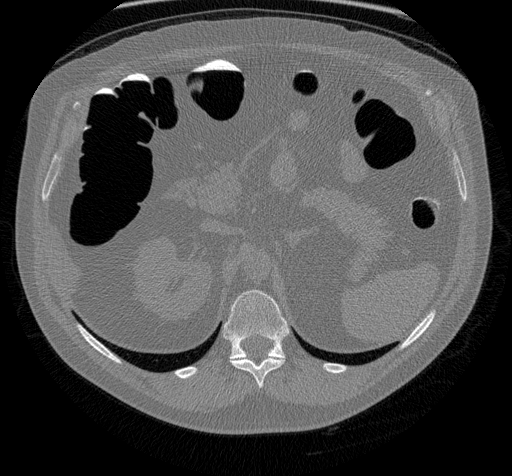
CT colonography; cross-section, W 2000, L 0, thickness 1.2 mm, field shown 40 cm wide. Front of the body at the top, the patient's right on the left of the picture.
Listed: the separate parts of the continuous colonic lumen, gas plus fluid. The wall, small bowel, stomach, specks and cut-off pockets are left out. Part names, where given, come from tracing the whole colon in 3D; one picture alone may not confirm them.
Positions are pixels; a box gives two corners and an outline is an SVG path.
The fluid lies against the front wall of the bowel, so the patient is prone (face down).
Level: about 15 cm above the top of the iliac crests. The open lumen of the colon shows in 5 places.
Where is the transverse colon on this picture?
Transverse colon running into the hepatic flexure, on the patient's right, outline M132 74L148 78L152 95L154 80L161 77L168 81L176 121L171 127L161 128L157 115L155 124L143 110L137 113L152 129L147 142H135L149 149L151 155L149 189L135 203L139 208L132 219L109 239L83 244L71 235L70 217L75 196L87 183L80 176V159L85 154L83 134L92 127L87 119L93 93L108 88L117 99L115 89L121 90L122 79Z, 5.2 cm wide, under 5% fluid, tagged (970 HU), up to 8 mm deep, fluid at x1=122 y1=74 x2=148 y2=83 and x1=93 y1=88 x2=113 y2=95; on the patient's right, x1=188 y1=60 x2=243 y2=119, 3.1 cm wide, 15% of it is fluid, contrast-tagged, about 990 HU, up to 11 mm deep, fluid at x1=194 y1=60 x2=239 y2=73; on the patient's left, x1=294 y1=70 x2=316 y2=93, 1.6 cm wide, gas-filled, no fluid; on the patient's left, x1=355 y1=99 x2=414 y2=168, 3.0 cm wide, no fluid.
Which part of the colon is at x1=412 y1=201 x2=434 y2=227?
Descending colon, 1.5 cm wide, gas-filled; some tagged residue lies along the wall.
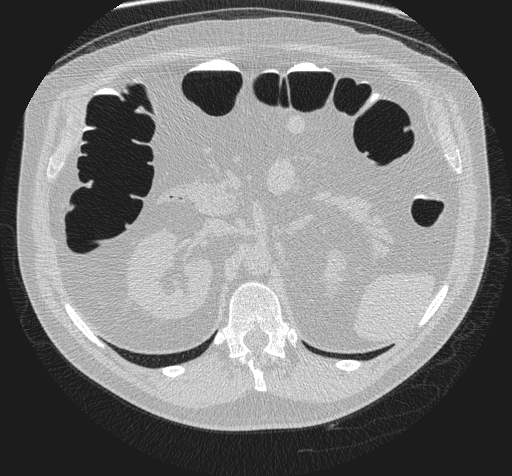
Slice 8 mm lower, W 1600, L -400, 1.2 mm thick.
The open lumen of the colon shows in 7 places.
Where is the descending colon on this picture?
On the patient's left, x1=412 y1=199 x2=443 y2=225, 1.9 cm wide, gas, with bright residue at its wall.
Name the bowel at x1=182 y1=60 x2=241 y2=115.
Transverse colon, 3.7 cm wide, fluid fills about 20%, contrast-tagged, about 970 HU, up to 10 mm deep, fluid at x1=190 y1=60 x2=237 y2=72.
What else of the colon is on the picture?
Transverse colon running into the hepatic flexure, on the patient's right, outline M136 84L151 111L142 104L133 111L147 115L154 129L148 141L130 140L151 150L150 187L143 196L128 194L142 205L121 232L93 239L97 246L88 251H74L65 220L76 207L71 197L94 182L82 181L78 168L79 157L88 155L81 151L88 143L83 134L97 128L86 123L88 104L102 89L115 91L123 102L122 94L129 95L128 87Z, 4.4 cm wide, under 5% fluid, contrast-tagged, about 940 HU, up to 7 mm deep, fluid at x1=92 y1=89 x2=117 y2=97.
Transverse colon, near the midline, x1=254 y1=70 x2=287 y2=106, 1.9 cm wide, no fluid.
Transverse colon, on the patient's left, x1=288 y1=63 x2=333 y2=111, 3.1 cm wide, about 15% fluid, contrast-tagged, about 1000 HU, up to 8 mm deep, fluid at x1=289 y1=63 x2=325 y2=72.
Transverse colon, on the patient's left, x1=334 y1=78 x2=370 y2=114, 2.2 cm wide, gas-filled; some tagged residue lies along the wall.
Transverse colon, on the patient's left, x1=354 y1=100 x2=413 y2=164, 3.6 cm wide, filled with gas.
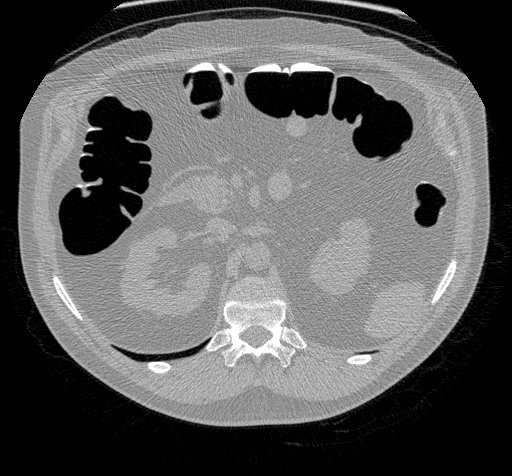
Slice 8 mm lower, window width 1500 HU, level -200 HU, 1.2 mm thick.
The open lumen of the colon shows in 6 places.
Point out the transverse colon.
Stretch from the transverse colon to the ascending colon, on the patient's right, outline M106 97H114L131 111L146 112L150 118L146 139L124 137L130 143L148 147L149 160L138 161L150 167L148 183L142 192L121 184L122 191L140 198V208L132 215L119 203L129 225L102 249L76 254L64 244L60 205L78 185L80 196L86 198L92 192L88 187L103 183L101 176L84 180L80 160L94 155L83 149L94 143L86 137L89 132L103 128L92 125L88 116L91 108Z, 4.2 cm wide, gas-filled; some tagged residue lies along the wall; on the patient's right, outline M205 62L214 66L217 64L225 65L230 71L232 80L230 83L225 72L222 74L217 73L214 76L217 77L220 84L221 96L218 99L194 103L191 100V93L194 87L193 77L195 76L191 74L185 84L183 82L184 78L185 75L189 73V69Z, 2.1 cm wide, 25% of it is fluid, contrast-tagged, about 790 HU, up to 10 mm deep, fluid at x1=189 y1=62 x2=230 y2=74; on the patient's right, x1=202 y1=106 x2=218 y2=118, 0.7 cm wide, filled with gas; on the patient's left, x1=245 y1=62 x2=333 y2=117, 3.8 cm wide, fluid fills about 15%, contrast-tagged, about 860 HU, fluid at x1=250 y1=62 x2=329 y2=76; on the patient's left, outline M343 77L368 85L374 94L398 103L408 114L410 135L391 154L370 157L356 148L353 135L362 124L361 112L352 122L334 115L332 108L337 81Z, 3.7 cm wide, filled with gas.
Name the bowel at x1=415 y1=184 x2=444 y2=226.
Descending colon, 1.6 cm wide, gas only.